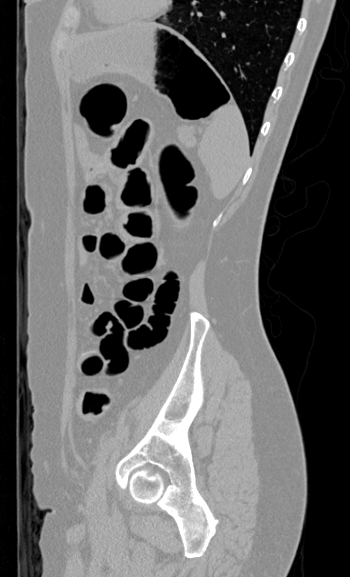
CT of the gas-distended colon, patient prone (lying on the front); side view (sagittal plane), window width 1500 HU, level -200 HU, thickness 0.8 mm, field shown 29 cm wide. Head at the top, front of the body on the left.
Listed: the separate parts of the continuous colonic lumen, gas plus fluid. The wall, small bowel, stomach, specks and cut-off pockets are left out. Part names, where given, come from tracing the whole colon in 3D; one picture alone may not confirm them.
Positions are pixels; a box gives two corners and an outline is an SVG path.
The plane lies 8 cm left of the midline. 3 separate pieces of colon lumen.
1. Colonic loop: x1=80 y1=84 x2=126 y2=135; 3.4 cm wide; gas only.
2. Colonic loop: x1=83 y1=392 x2=108 y2=413; 1.5 cm wide; filled with gas.
3. Colonic loop: x1=160 y1=146 x2=196 y2=215; 2.6 cm wide; no fluid.